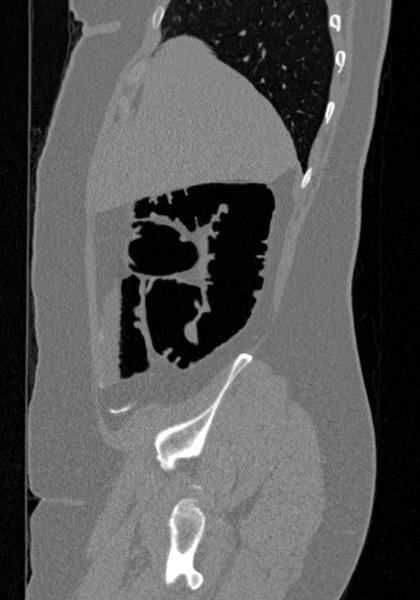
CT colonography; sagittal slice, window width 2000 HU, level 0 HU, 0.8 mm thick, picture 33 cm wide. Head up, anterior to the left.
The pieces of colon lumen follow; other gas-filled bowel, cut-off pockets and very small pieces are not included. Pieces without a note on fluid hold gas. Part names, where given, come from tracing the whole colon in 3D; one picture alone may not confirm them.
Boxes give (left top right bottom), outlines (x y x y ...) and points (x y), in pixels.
Patient prone: fluid settles along the anterior wall.
The plane lies 10 cm right of the midline. The open lumen of the colon shows in 3 places.
1. Cecum: outline (132 274 139 281 139 302 132 308 132 313 138 319 133 320 132 326 138 329 143 338 148 366 126 377 108 379 104 373 116 365 111 360 111 354 101 352 99 348 99 316 104 312 104 298); 2.9 cm wide; fluid fills about 45%, not tagged, about 30 HU, up to 20 mm deep, fluid at (97 287 122 379).
2. Transverse colon: (129 221 197 274); 3.5 cm wide.
3. Stretch from the hepatic flexure to the cecum-ascending junction: outline (209 183 264 184 274 207 260 241 266 249 254 255 263 259 257 271 262 283 251 293 255 301 244 325 181 368 180 355 168 357 173 347 160 353 153 345 146 296 157 280 197 287 201 303 193 299 197 312 182 330 189 343 199 343 197 323 212 309 207 291 214 283 198 268 216 258 208 238 217 238 213 224 229 207 220 203 201 225 195 215 192 230 178 216 172 220 152 210 136 217 135 208 146 198 156 205 164 195 170 205 172 192 182 189 187 197 189 187); 3.6 cm wide; under 5% fluid, untagged (30 HU), up to 9 mm deep, fluid at (198 263 208 277).